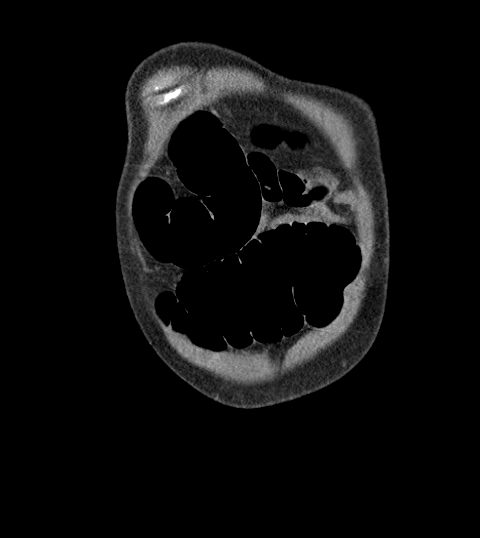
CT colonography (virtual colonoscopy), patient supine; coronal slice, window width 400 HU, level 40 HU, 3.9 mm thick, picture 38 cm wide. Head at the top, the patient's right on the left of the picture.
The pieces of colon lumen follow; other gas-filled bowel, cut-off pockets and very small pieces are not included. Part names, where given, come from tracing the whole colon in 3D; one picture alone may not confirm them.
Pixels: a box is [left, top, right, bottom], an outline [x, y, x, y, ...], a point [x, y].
3 separate pieces of colon lumen.
1. Loop of colon, on the patient's right: outline [199, 114, 213, 118, 235, 141, 257, 184, 260, 205, 254, 230, 237, 249, 201, 264, 183, 266, 157, 257, 147, 246, 135, 215, 135, 200, 146, 181, 158, 180, 166, 185, 172, 199, 160, 217, 166, 218, 167, 226, 172, 223, 176, 203, 185, 199, 199, 203, 209, 218, 216, 220, 216, 214, 204, 201, 213, 196, 190, 189, 178, 172, 182, 166, 171, 156, 175, 135]; 4.7 cm wide; gas-filled, no fluid.
2. Loop of colon, on the patient's right: [159, 296, 173, 319]; 1.1 cm wide; gas only.
3. Loop of colon, across the midline: [172, 223, 358, 347]; 5.3 cm wide; gas-filled, no fluid.